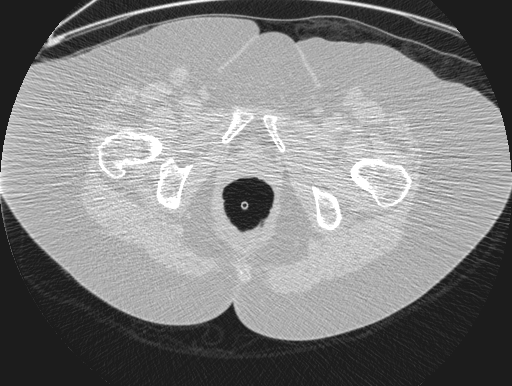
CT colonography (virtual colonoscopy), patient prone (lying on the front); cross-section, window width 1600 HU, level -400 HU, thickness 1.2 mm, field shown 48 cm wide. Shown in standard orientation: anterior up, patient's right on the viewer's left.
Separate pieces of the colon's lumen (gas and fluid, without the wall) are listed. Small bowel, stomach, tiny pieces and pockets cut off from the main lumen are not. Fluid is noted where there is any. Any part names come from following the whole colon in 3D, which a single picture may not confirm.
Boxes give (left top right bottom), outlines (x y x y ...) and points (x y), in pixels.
The slice lies about 17 cm below the iliac crests. One piece of colon lumen.
| Part | Side | Place | Width |
| --- | --- | --- | --- |
| rectum | near the midline | (223 178 273 230) | 4.0 cm |